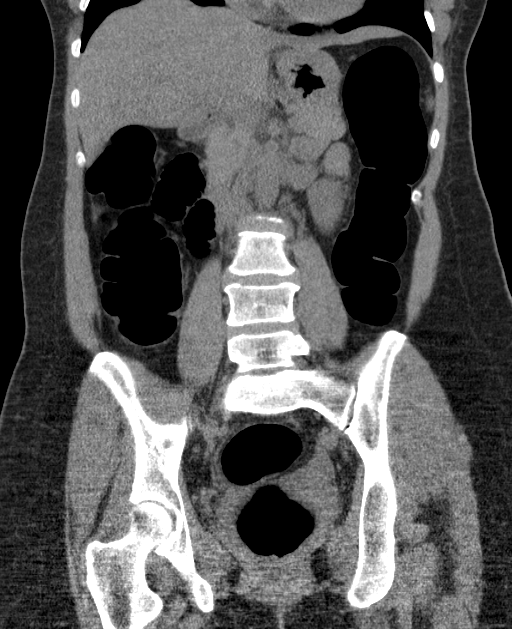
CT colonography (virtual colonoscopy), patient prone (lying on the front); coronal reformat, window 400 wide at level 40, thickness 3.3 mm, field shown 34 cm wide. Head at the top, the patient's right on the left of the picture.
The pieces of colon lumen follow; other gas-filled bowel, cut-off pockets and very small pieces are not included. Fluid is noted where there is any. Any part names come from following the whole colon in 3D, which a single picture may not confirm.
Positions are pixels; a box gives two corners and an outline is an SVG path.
The open lumen of the colon shows in 5 places.
Right colic (hepatic) flexure, on the patient's right, at x1=87 y1=127 x2=153 y2=205: 3.3 cm wide. Ascending colon, on the patient's right, at x1=102 y1=211 x2=180 y2=343: 4.0 cm wide. Rectosigmoid region, near the midline, at x1=223 y1=427 x2=298 y2=482: 3.0 cm wide. Rectum, near the midline, at x1=240 y1=491 x2=309 y2=554: 3.5 cm wide. Descending colon running into the left colic (splenic) flexure, on the patient's left, at outline M383 48L399 50L414 69L415 106L424 129L425 154L416 178L403 182L408 195L407 207L400 216L404 234L401 251L392 260L374 253L369 256L372 261L391 266L397 277V287L388 295L393 298L391 312L382 320L369 321L358 318L346 305L343 294L352 285L338 278L333 255L339 237L350 230L357 215L362 174L365 170L380 169L364 162L353 134L345 102L348 74L357 61Z: 4.8 cm wide.